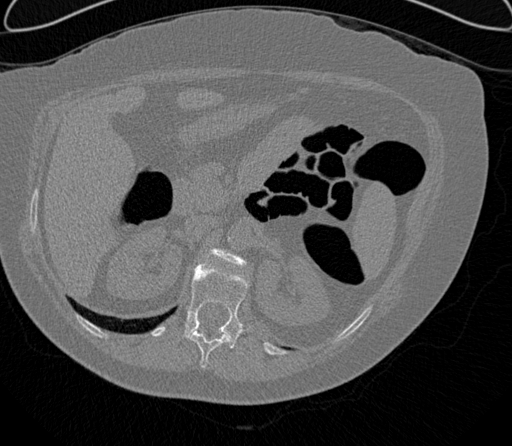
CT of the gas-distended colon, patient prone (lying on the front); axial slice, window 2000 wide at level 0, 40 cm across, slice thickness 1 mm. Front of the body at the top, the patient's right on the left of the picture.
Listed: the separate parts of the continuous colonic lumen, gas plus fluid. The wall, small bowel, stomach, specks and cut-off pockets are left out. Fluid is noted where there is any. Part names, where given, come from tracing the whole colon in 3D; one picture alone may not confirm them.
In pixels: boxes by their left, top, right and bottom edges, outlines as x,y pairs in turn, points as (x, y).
Level: about 11 cm above the iliac crests. The open lumen of the colon shows in 3 places.
1. Loop of colon, on the patient's right: (l=122, t=172, r=171, b=224); 3.2 cm wide.
2. Loop of colon, on the patient's left: outline (313,225,338,228,345,234,349,248,355,255,362,273,363,278,360,282,355,284,341,281,324,271,314,260,307,250,303,237,305,230); 3.1 cm wide.
3. Loop of colon, on the patient's left: (l=355, t=141, r=424, b=194); 3.5 cm wide.